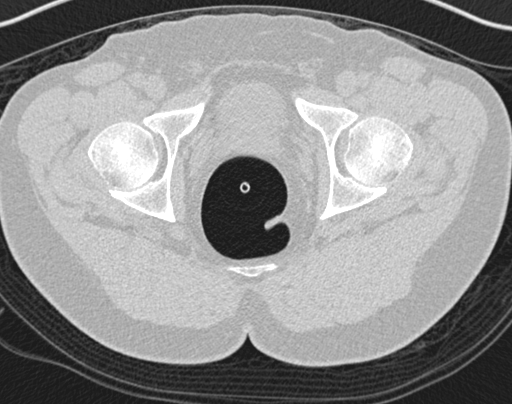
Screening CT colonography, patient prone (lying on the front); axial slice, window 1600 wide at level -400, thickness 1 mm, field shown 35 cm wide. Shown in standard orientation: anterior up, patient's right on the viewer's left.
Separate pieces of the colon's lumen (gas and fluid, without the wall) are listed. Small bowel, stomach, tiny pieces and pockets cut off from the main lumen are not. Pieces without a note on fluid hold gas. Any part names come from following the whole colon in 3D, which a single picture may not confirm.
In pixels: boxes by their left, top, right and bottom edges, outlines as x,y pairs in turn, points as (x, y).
Level: about 13 cm below the iliac crests. One piece of colon lumen.
Rectum, near the midline, at (l=202, t=157, r=288, b=258): 4.9 cm wide.